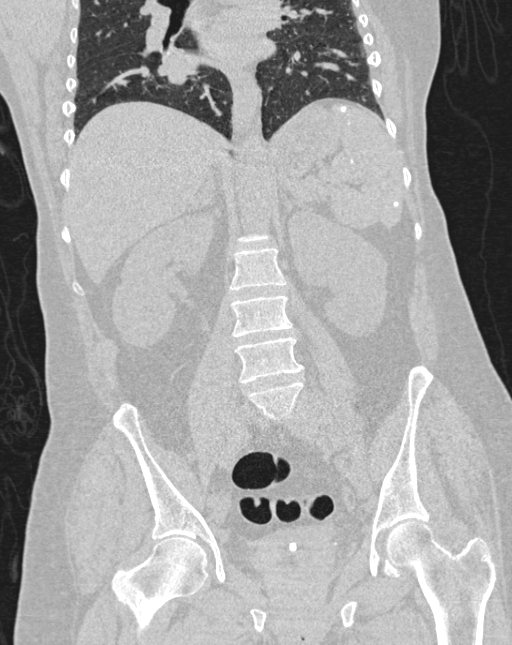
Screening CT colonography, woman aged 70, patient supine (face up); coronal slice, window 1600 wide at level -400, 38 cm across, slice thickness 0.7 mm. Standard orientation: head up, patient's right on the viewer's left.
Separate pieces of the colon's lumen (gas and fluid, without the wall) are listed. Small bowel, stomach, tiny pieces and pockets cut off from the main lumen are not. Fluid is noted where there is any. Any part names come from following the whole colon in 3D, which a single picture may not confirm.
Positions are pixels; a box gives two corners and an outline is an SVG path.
Colon lumen: 4 pieces.
Sigmoid colon, near the midline, at x1=233 y1=452 x2=289 y2=488: 2.6 cm wide. Sigmoid colon, near the midline, at x1=240 y1=498 x2=270 y2=523: 1.3 cm wide. Sigmoid colon, on the patient's left, at x1=277 y1=501 x2=299 y2=521: 1.2 cm wide. Sigmoid colon, on the patient's left, at x1=311 y1=496 x2=332 y2=519: 1.4 cm wide.